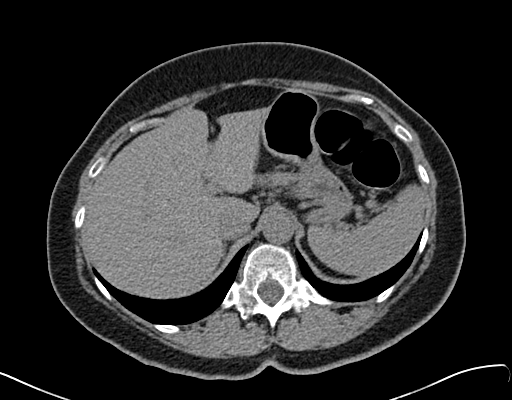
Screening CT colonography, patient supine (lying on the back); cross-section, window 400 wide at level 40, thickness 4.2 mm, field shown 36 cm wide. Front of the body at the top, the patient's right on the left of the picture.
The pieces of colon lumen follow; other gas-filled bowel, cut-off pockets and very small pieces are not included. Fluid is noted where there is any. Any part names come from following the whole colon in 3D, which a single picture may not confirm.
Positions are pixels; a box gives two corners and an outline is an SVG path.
The slice lies about 14 cm above the top of the iliac crests. Colon lumen: 3 pieces.
1. Colon, on the patient's left: outline M330 112L343 113L355 119L359 123V126L349 131L331 149L325 150L318 140L316 129L320 118L324 114Z; 2.1 cm wide.
2. Colon, on the patient's left: outline M364 136L367 137L365 142L348 161L342 162L336 158L338 154Z; 0.8 cm wide.
3. Colon, on the patient's left: x1=353 y1=140 x2=398 y2=185; 2.7 cm wide.